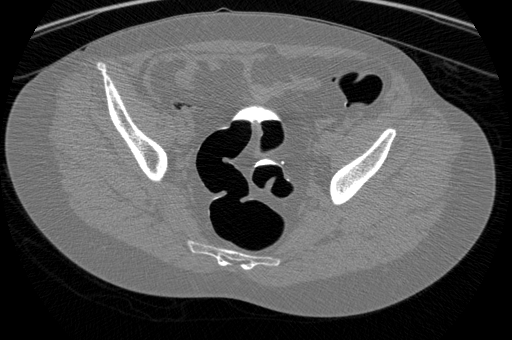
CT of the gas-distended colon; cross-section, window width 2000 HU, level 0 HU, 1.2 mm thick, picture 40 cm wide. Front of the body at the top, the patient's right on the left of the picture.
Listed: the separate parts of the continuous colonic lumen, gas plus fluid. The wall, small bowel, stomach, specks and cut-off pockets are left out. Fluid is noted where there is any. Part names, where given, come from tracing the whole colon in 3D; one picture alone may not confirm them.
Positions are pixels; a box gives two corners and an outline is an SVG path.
Position: prone (lying on the front), as the fluid layers on the anterior side.
Height: about 9 cm below the top of the iliac crests. Colon lumen: 4 pieces.
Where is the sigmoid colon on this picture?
Sigmoid colon near the rectum, near the midline, outline M248 106H252L249 138L234 157L222 156L221 161L232 165L246 181L247 193L238 199L241 203L260 202L282 220L279 236L259 249L242 247L216 232L210 205L228 193L225 189L211 191L196 165L204 141L213 133L228 129L233 117Z, 3.7 cm wide, 5% of it is fluid, contrast-tagged, about 1600 HU, up to 14 mm deep, fluid at x1=233 y1=106 x2=252 y2=123; on the patient's left, outline M266 166H274L280 168L282 177L292 187L287 195L278 196L272 192V187L277 178L276 175L269 177L264 182L262 187H260L254 182L253 174L256 168Z, 1.4 cm wide, gas-filled; some tagged residue lies along the wall; on the patient's left, x1=260 y1=107 x2=283 y2=150, 1.5 cm wide, fluid fills about 30%, tagged (1430 HU), up to 12 mm deep, fluid at x1=260 y1=107 x2=278 y2=122; on the patient's left, x1=340 y1=73 x2=381 y2=106, 1.7 cm wide.